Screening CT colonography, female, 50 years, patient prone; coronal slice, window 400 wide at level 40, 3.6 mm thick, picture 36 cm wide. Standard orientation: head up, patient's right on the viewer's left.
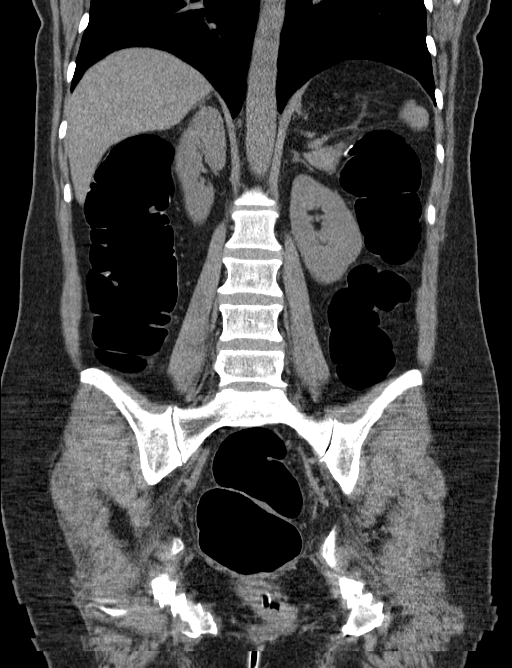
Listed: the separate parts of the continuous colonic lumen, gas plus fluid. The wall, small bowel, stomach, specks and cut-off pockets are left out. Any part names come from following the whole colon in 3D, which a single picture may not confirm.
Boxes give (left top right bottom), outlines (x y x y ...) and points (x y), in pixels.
Colon lumen: 6 pieces.
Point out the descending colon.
On the patient's left, outline (361 266 371 267 377 277 385 273 395 275 407 285 408 292 405 299 398 295 390 309 353 292 370 306 367 309 377 319 375 325 365 328 380 330 389 344 377 350 374 358 391 354 393 359 383 376 357 386 343 380 338 367 345 363 332 357 330 309 339 293 352 290 349 275), 3.0 cm wide, gas-filled, no fluid; on the patient's left, (341 136 420 262), 3.9 cm wide, gas-filled, no fluid.
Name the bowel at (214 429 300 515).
Rectosigmoid region, 3.5 cm wide, filled with gas.
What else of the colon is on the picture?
Stretch from the right colic (hepatic) flexure to the cecum-ascending junction, on the patient's right, (85 137 176 353), 4.6 cm wide, no fluid.
Cecum, on the patient's right, outline (100 351 102 351 103 353 116 356 127 356 137 358 143 362 143 366 137 369 132 369 131 371 129 371 128 369 122 369 99 356 98 354), 1.0 cm wide, filled with gas.
Rectum, across the midline, (197 489 300 572), 4.7 cm wide, gas only.